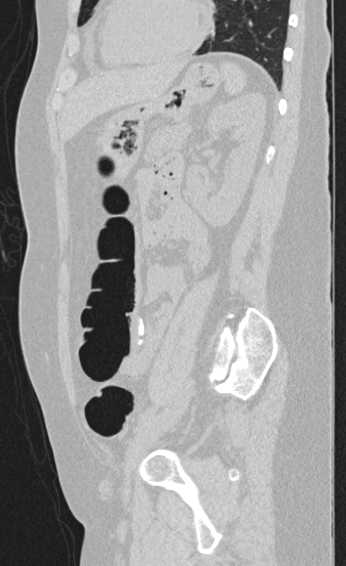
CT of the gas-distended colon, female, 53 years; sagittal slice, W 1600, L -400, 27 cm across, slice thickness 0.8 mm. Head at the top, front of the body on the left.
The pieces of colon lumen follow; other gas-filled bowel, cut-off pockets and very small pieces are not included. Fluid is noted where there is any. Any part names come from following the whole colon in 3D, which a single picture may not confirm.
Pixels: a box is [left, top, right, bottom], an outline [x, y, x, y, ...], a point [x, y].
The fluid lies against the back wall of the bowel, so the patient is supine (lying on the back).
The plane lies 5 cm left of the midline. 4 separate pieces of colon lumen.
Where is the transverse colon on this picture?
Outline [117, 217, 137, 225, 142, 232, 150, 232, 152, 237, 146, 240, 146, 259, 139, 276, 141, 292, 133, 297, 132, 309, 124, 312, 126, 317, 143, 320, 144, 341, 138, 349, 130, 348, 122, 356, 112, 376, 97, 381, 86, 374, 80, 360, 79, 351, 86, 342, 84, 335, 93, 330, 87, 325, 83, 327, 81, 316, 84, 309, 92, 307, 87, 304, 91, 293, 103, 290, 92, 288, 92, 277, 99, 265, 122, 260, 101, 258, 98, 249, 101, 230, 109, 219], 3.5 cm wide, 15% of it is fluid, not tagged, about 30 HU, up to 16 mm deep, fluid at [133, 225, 152, 296] and [128, 316, 145, 349]; [99, 159, 112, 174], 1.0 cm wide; [104, 186, 128, 213], 1.8 cm wide.
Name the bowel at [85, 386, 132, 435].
Sigmoid colon, 2.9 cm wide.